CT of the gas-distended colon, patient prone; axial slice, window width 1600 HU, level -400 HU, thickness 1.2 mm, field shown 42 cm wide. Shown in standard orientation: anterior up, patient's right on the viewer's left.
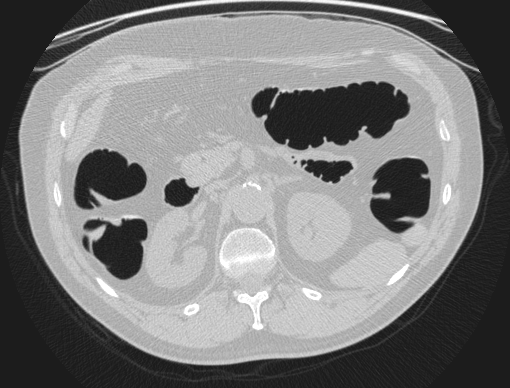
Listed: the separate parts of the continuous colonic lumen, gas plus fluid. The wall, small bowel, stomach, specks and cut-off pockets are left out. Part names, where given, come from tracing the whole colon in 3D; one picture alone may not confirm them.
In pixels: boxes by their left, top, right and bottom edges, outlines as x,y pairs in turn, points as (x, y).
The slice lies about 12 cm above the top of the iliac crests. 5 separate pieces of colon lumen.
1. Right colic (hepatic) flexure, on the patient's right: (l=75, t=150, r=145, b=208); 3.4 cm wide; filled with gas.
2. Ascending colon near the right colic (hepatic) flexure, on the patient's right: (l=84, t=220, r=104, b=228); 0.6 cm wide; filled with gas.
3. Ascending colon near the right colic (hepatic) flexure, on the patient's right: (l=93, t=219, r=146, b=278); 3.3 cm wide; gas-filled; some tagged residue lies along the wall.
4. Transverse colon near the left colic (splenic) flexure, on the patient's left: (l=252, t=82, r=408, b=149); 4.2 cm wide; filled with gas.
5. Descending colon near the left colic (splenic) flexure, on the patient's left: (l=371, t=158, r=429, b=232); 3.1 cm wide; gas only.